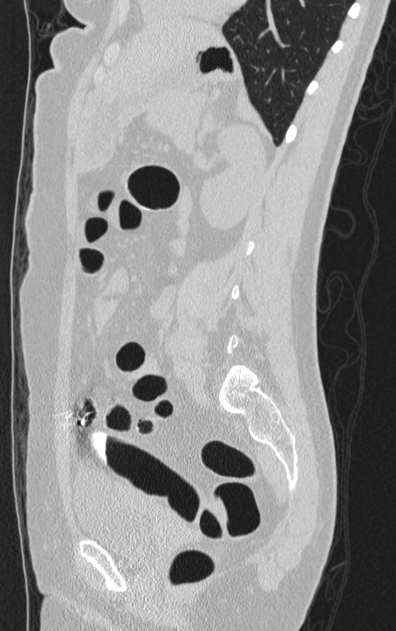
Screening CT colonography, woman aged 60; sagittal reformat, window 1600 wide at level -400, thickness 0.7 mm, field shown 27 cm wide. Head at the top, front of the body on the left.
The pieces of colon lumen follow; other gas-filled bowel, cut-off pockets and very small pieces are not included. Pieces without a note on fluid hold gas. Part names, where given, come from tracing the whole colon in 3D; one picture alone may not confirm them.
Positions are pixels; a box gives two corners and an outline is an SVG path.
The fluid lies against the front wall of the bowel, so the patient is prone (face down).
The plane lies 4 cm left of the midline. Colon lumen: 6 pieces.
1. Sigmoid colon: outline M97 435H104L105 444L108 441L118 442L142 450L174 472L190 486L198 499L194 517L188 520L181 516L171 506L166 494H150L137 487L128 477L117 473L108 463V458L104 459L100 454L96 446Z; 2.2 cm wide; fluid fills about 5%, contrast-tagged, about 940 HU, up to 9 mm deep, fluid at x1=95 y1=435 x2=107 y2=459.
2. Transverse colon: x1=128 y1=166 x2=178 y2=208; 2.8 cm wide.
3. Rectum: x1=170 y1=551 x2=213 y2=583; 2.0 cm wide.
4. Sigmoid colon: x1=200 y1=511 x2=220 y2=537; 1.1 cm wide.
5. Upper rectum or lowest sigmoid colon: x1=202 y1=441 x2=253 y2=476; 2.0 cm wide.
6. Sigmoid colon: outline M228 483L245 485L252 493L259 522L255 529L247 533L234 534L233 536L228 530L229 517L226 506L222 498L216 495L215 492L218 486Z; 2.0 cm wide.